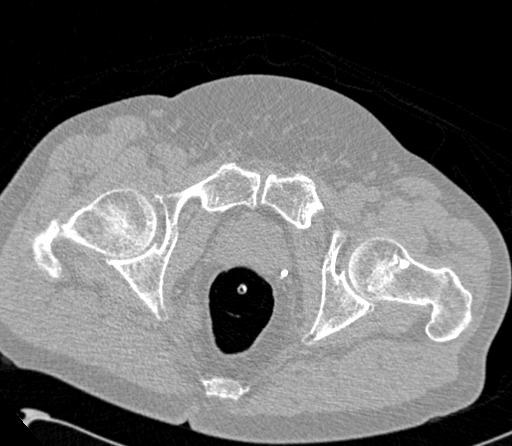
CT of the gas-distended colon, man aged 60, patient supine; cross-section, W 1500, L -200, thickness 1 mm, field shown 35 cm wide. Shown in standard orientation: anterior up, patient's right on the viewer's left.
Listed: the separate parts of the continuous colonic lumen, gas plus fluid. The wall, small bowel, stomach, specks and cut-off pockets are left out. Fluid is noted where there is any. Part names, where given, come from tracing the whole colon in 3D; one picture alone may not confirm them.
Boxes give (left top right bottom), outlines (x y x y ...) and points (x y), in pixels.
Level: about 16 cm below the top of the iliac crests. Colon lumen: one piece.
| Part | Side | Place | Width |
| --- | --- | --- | --- |
| rectum | near the midline | (209 268 273 352) | 4.3 cm |